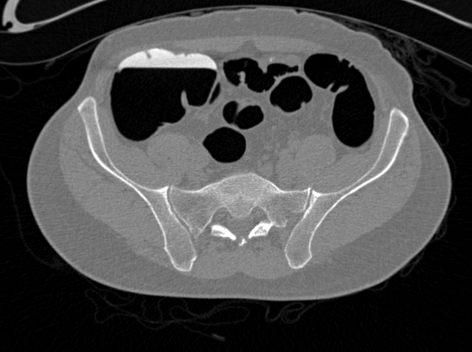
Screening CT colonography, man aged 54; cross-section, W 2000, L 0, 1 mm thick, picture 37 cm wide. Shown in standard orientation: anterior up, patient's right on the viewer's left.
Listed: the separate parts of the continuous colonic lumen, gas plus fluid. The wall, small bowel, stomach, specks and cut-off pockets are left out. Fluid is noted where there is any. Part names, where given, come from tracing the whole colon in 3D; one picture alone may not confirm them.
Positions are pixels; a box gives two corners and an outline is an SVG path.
The fluid lies against the anterior wall of the bowel, so the patient is prone.
Level: about 5 cm below the iliac crests. The open lumen of the colon shows in 4 places.
1. Colonic loop, on the patient's right: x1=111 y1=48 x2=215 y2=140; 5.3 cm wide; 20% of it is fluid, contrast-tagged, about 750 HU, up to 20 mm deep, fluid at x1=118 y1=48 x2=215 y2=72.
2. Colonic loop, near the midline: x1=203 y1=127 x2=244 y2=161; 2.6 cm wide.
3. Colonic loop, on the patient's left: x1=270 y1=76 x2=311 y2=111; 2.2 cm wide.
4. Colonic loop, on the patient's left: outline M315 54L333 55L339 62L347 61V67L353 66L364 80L373 104L372 127L369 136L356 146L341 141L333 125L336 97L349 85L342 84L332 91L333 81L326 87L312 81L304 67L308 58Z; 3.1 cm wide.